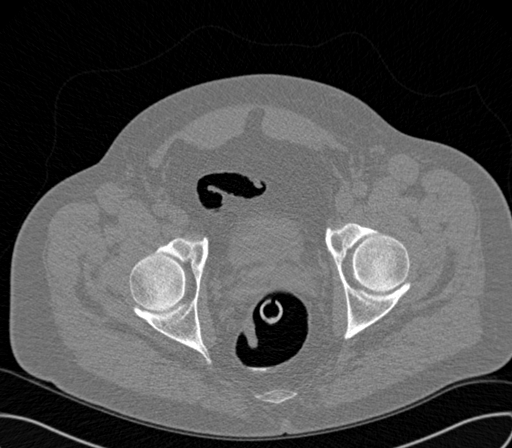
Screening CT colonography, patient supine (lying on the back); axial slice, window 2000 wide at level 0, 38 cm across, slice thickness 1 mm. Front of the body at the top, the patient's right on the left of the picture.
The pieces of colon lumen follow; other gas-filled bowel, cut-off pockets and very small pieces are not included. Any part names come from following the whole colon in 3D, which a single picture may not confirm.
In pixels: boxes by their left, top, right and bottom edges, outlines as x,y pairs in turn, points as (x, y).
Height: about 15 cm below the top of the iliac crests. The open lumen of the colon shows in one place.
Rectum, near the midline, at outline (273,293,290,294,301,302,306,314,306,334,298,350,287,359,272,364,265,371,250,370,237,354,238,338,242,334,248,347,254,350,257,348,259,339,253,313,257,305) (without the non-lumen island at outline (268,296,270,296,273,301,276,298,281,303,284,311,282,317,274,325,273,324,271,326,265,323,258,314,258,308,260,304)): 2.8 cm wide, 5% of it is fluid, tagged bright, near 390 HU, up to 5 mm deep, fluid at (l=247, t=365, r=271, b=371).